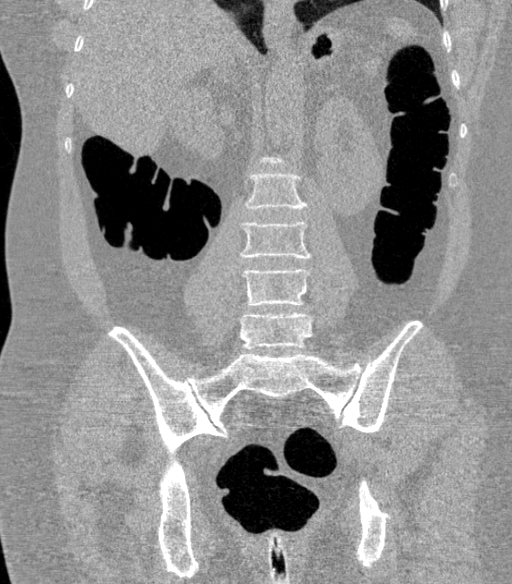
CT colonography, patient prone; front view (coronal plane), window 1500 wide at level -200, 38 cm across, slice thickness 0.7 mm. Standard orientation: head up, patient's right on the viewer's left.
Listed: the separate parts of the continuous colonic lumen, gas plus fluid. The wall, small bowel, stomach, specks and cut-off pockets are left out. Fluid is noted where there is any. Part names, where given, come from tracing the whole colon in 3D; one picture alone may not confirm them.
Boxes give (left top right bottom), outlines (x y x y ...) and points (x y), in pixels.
5 separate pieces of colon lumen.
| Part | Side | Place | Width | Content |
| --- | --- | --- | --- | --- |
| transverse colon running into the hepatic flexure | on the patient's right | outline (95 136 107 139 132 157 129 174 136 172 140 158 148 157 155 165 151 184 156 182 160 169 167 175 163 211 171 206 175 179 187 185 198 181 218 197 218 221 212 226 202 215 207 238 196 254 175 259 167 252 165 257 154 258 140 244 134 249 133 224 129 220 122 231 121 245 112 245 106 239 106 229 104 225 100 227 95 205 99 195 87 177 82 157 85 143) | 3.6 cm | gas |
| rectum | near the midline | outline (248 446 270 451 276 468 264 466 264 475 290 479 317 499 317 508 299 529 285 530 272 524 261 532 251 532 226 510 222 500 230 489 220 487 217 477 229 459) | 3.9 cm | gas |
| loop of colon | on the patient's left | (272 557 283 572) | 0.6 cm | gas, with bright residue at its wall |
| upper rectum or lowest sigmoid colon | - | (284 428 335 476) | 3.0 cm | gas |
| descending colon running into the left colic (splenic) flexure | on the patient's left | outline (415 46 429 56 439 89 421 103 440 98 449 115 447 129 437 131 446 135 447 153 441 168 431 168 440 181 431 202 432 226 420 232 422 246 408 277 389 282 373 264 375 222 379 211 400 215 382 205 381 195 392 184 387 180 392 123 406 112 389 109 385 89 393 58) | 3.5 cm | gas |